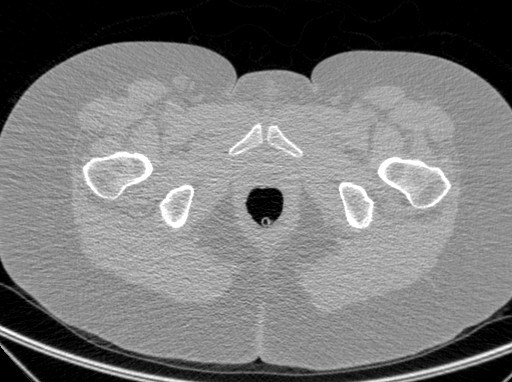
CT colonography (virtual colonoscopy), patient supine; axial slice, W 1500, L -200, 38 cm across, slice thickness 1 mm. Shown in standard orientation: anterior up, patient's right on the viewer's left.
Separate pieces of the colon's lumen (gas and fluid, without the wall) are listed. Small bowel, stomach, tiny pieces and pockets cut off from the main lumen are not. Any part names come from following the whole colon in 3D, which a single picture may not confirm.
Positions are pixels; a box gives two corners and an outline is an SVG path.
Level: about 15 cm below the iliac crests. One piece of colon lumen.
1. Rectum, near the midline: x1=247 y1=189 x2=282 y2=223; 2.0 cm wide; gas only.
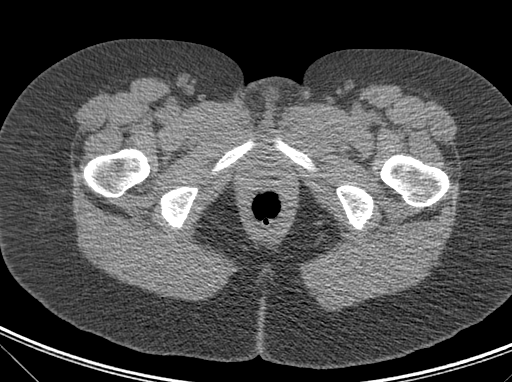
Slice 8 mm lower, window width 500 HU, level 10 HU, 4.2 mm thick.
The open lumen of the colon shows in one place.
1. Rectum, near the midline: x1=253 y1=194 x2=278 y2=216; 1.4 cm wide; gas only.
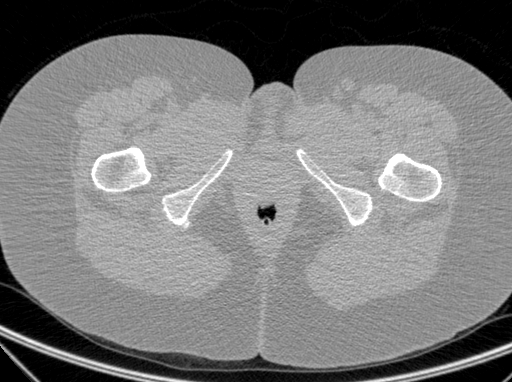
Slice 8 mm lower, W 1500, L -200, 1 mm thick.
Colon lumen: one piece.
1. Rectum, near the midline: x1=258 y1=207 x2=275 y2=219; 0.6 cm wide; filled with gas.